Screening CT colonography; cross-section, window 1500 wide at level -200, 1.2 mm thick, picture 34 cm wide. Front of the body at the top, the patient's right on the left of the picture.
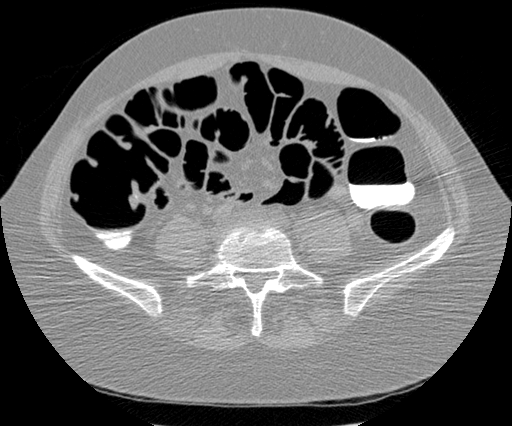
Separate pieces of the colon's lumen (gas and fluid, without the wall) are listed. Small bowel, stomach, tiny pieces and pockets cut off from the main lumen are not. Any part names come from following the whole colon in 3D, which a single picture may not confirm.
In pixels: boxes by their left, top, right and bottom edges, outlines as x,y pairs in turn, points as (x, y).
Position: supine (face up), as the fluid layers on the back side.
Level: about 1 cm below the iliac crests. The open lumen of the colon shows in 6 places.
Stretch from the ascending colon to the cecum, on the patient's right, at outline (114,115,122,117,135,138,167,161,164,172,144,155,156,179,144,192,136,179,130,180,130,209,135,212,140,204,144,212,141,219,129,225,132,229,128,242,117,249,108,247,71,204,71,199,79,200,79,194,71,189,74,166,81,160,93,168,99,164,87,154,89,141,97,132,102,131,126,151,133,145,123,140,124,134,115,134,106,126): 3.4 cm wide, 10% of it is fluid, contrast-tagged, about 650 HU, up to 16 mm deep, fluid at (l=91, t=226, r=132, b=249). Cecum, on the patient's right, at (l=149, t=129, r=180, b=156): 1.5 cm wide, filled with gas. Transverse colon, on the patient's right, at (l=164, t=76, r=216, b=109): 2.0 cm wide, gas only. Transverse colon, on the patient's left, at (l=337, t=88, r=399, b=141): 3.1 cm wide, under 5% fluid, tagged (980 HU), up to 3 mm deep, fluid at (l=362, t=137, r=375, b=141). Transverse colon, on the patient's left, at (l=348, t=147, r=407, b=208): 3.8 cm wide, about 40% fluid, contrast-tagged, about 1200 HU, up to 19 mm deep, fluid at (l=350, t=181, r=407, b=208). Junction of the sigmoid and descending colon, on the patient's left, at (l=371, t=212, r=414, b=242): 1.9 cm wide, no fluid.